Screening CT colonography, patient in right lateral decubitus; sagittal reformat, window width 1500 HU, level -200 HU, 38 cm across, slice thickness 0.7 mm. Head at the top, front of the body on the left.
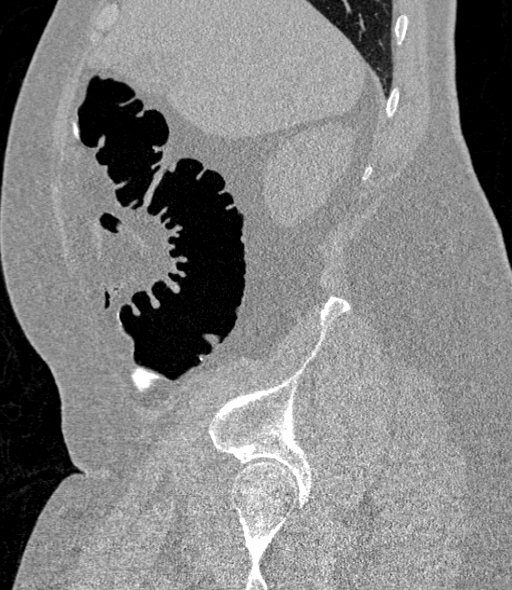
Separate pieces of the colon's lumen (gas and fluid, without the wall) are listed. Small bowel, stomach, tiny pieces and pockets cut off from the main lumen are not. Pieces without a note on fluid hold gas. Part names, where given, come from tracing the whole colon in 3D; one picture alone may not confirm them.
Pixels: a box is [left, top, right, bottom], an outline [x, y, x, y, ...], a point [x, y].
The plane lies 10 cm right of the midline. The open lumen of the colon shows in 3 places.
| Part | Place | Width | Content |
| --- | --- | --- | --- |
| right colic (hepatic) flexure running into the ascending colon | outline [95, 76, 126, 84, 134, 95, 118, 105, 141, 100, 143, 105, 136, 117, 140, 118, 144, 111, 156, 110, 168, 128, 164, 144, 151, 147, 155, 153, 162, 153, 150, 168, 159, 167, 152, 175, 142, 204, 135, 208, 132, 207, 137, 199, 123, 206, 116, 196, 115, 191, 127, 181, 114, 182, 107, 172, 108, 165, 96, 159, 96, 153, 105, 145, 105, 136, 98, 138, 95, 147, 85, 145, 80, 137, 78, 109] | 3.6 cm | gas |
| stretch from the ascending colon to the cecum | outline [181, 159, 201, 163, 196, 180, 207, 169, 222, 177, 217, 193, 228, 193, 233, 202, 224, 208, 235, 207, 242, 215, 245, 272, 227, 336, 219, 342, 218, 334, 204, 333, 210, 352, 200, 353, 199, 364, 172, 380, 137, 364, 120, 312, 126, 304, 140, 315, 132, 301, 140, 291, 158, 308, 152, 287, 160, 280, 180, 291, 168, 273, 184, 277, 176, 263, 188, 259, 172, 257, 175, 245, 168, 241, 183, 227, 166, 228, 169, 217, 161, 222, 167, 206, 155, 215, 147, 208, 166, 171, 173, 173] | 5.0 cm | gas |
| cecum | [133, 369, 157, 386] | 1.0 cm | fluid for the most part |